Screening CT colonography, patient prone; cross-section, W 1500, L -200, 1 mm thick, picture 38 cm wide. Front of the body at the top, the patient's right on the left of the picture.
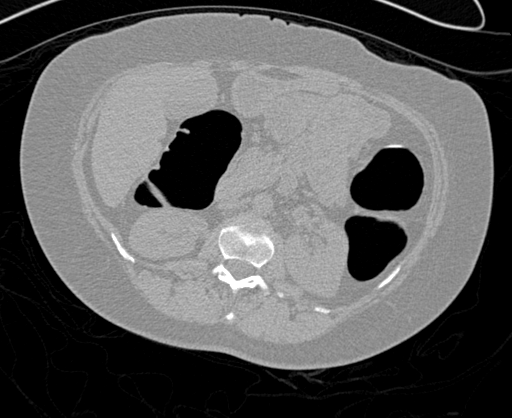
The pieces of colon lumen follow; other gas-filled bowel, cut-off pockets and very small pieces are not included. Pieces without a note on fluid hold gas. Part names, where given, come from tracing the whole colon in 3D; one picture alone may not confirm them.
Boxes give (left top right bottom), outlines (x y x y ...) and points (x y), in pixels.
Level: about 9 cm above the top of the iliac crests. The open lumen of the colon shows in 4 places.
1. Ascending colon near the hepatic flexure, on the patient's right: outline (145 183 144 184 148 191 160 204 160 206 149 206 146 204 142 204 135 199 137 188 139 185); 1.1 cm wide.
2. Hepatic flexure, on the patient's right: outline (217 110 238 120 238 147 205 207 175 206 150 180 149 174 160 169 163 153 170 150 177 132 190 133 188 128 181 127 186 120); 4.3 cm wide.
3. Descending colon, on the patient's left: (345 216 406 280); 3.4 cm wide.
4. Transverse colon, on the patient's left: (350 148 422 209); 4.3 cm wide; gas, with bright residue at its wall.